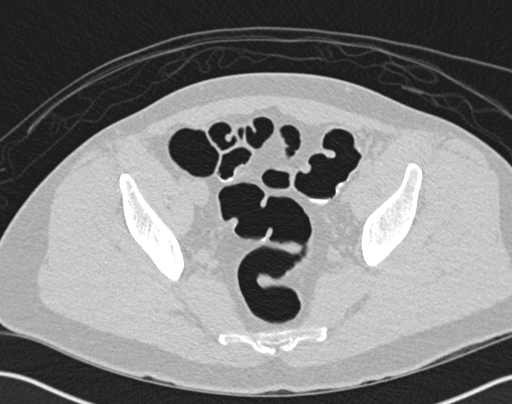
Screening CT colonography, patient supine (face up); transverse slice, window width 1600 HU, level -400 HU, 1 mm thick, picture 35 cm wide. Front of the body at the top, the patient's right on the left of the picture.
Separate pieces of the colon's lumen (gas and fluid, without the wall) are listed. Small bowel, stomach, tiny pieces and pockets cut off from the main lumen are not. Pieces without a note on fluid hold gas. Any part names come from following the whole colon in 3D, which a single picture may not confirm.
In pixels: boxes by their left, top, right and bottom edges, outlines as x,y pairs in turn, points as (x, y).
The slice lies about 10 cm below the top of the iliac crests. Colon lumen: 4 pieces.
1. Cecum, on the patient's right: (l=169, t=129, r=217, b=175); 2.6 cm wide.
2. Sigmoid colon, near the midline: outline (242,183,255,185,262,191,263,196,259,201,261,208,266,206,270,197,294,201,309,222,310,233,304,243,270,239,273,233,271,226,267,227,263,236,244,237,238,234,235,228,239,219,236,216,224,219,219,194,225,187); 2.5 cm wide.
3. Rectum near the sigmoid colon, near the midline: (l=238, t=248, r=299, b=321); 2.3 cm wide.
4. Sigmoid colon, on the patient's left: outline (336,129,351,135,352,146,360,156,345,179,334,186,334,193,327,202,312,202,306,193,295,186,296,176,299,172,307,174,311,171,312,165,309,160,313,155,322,154,328,159,336,156,333,149,323,146,325,136); 2.1 cm wide; 5% of it is fluid, contrast-tagged, about 500 HU, up to 5 mm deep, fluid at (l=309, t=197, r=329, b=203).